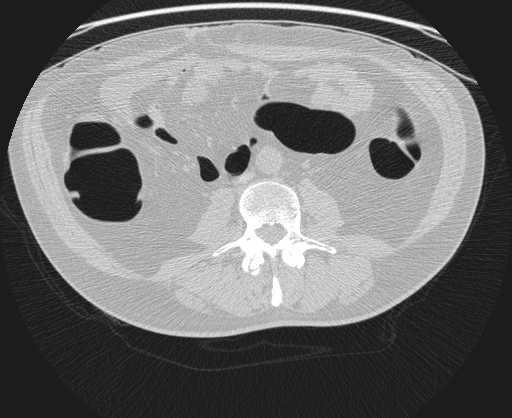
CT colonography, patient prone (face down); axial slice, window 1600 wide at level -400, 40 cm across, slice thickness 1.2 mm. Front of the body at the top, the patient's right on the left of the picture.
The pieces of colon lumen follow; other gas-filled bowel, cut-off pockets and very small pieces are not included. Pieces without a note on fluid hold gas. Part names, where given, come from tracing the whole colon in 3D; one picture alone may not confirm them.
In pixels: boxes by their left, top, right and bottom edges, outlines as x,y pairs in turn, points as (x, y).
Level: about 3 cm above the iliac crests. The open lumen of the colon shows in 6 places.
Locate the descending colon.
On the patient's left, (l=369, t=138, r=413, b=178), 2.4 cm wide; on the patient's left, (l=398, t=120, r=412, b=136), 0.7 cm wide; on the patient's left, (l=408, t=144, r=420, b=159), 0.7 cm wide.
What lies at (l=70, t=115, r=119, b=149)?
Cecum near the ascending colon, 2.3 cm wide, 10% of it is fluid, untagged (40 HU), up to 6 mm deep, fluid at (l=79, t=115, r=99, b=122).
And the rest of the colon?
Cecum near the ascending colon, on the patient's right, (l=65, t=149, r=141, b=220), 4.8 cm wide.
Sigmoid colon, on the patient's left, (l=255, t=103, r=354, b=153), 3.4 cm wide.